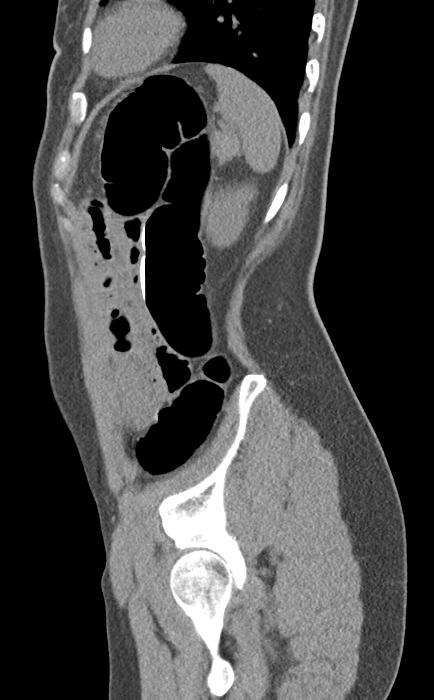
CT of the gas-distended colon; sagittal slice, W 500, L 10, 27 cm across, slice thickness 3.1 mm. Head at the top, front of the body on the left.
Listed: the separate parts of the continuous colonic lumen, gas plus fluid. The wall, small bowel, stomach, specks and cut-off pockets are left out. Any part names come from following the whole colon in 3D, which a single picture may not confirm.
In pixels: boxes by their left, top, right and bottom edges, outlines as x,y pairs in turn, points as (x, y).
Position: prone (face down), as the fluid layers on the front side.
The plane lies 8 cm left of the midline. Colon lumen: 4 pieces.
| Part | Place | Width | Content |
| --- | --- | --- | --- |
| left colic (splenic) flexure running into the transverse colon | outline (160,77,177,79,194,93,203,110,204,123,186,136,182,120,175,119,175,144,159,146,165,165,156,196,145,208,124,213,114,208,107,187,123,184,103,174,109,120,113,111,149,79) | 3.6 cm | filled with gas |
| sigmoid-descending junction | outline (202,381,217,386,221,392,219,405,203,438,177,465,161,471,149,469,139,452,141,441,147,438,152,427,160,423,161,413,182,397,184,390) | 2.8 cm | no fluid |
| descending colon | (l=140, t=141, r=208, b=355) | 3.9 cm | under 5% fluid, tagged (850 HU), up to 4 mm deep, fluid at (l=141, t=228, r=146, b=249) and (l=140, t=255, r=146, b=295) |
| descending colon near the sigmoid colon | (l=206, t=360, r=227, b=380) | 1.1 cm | filled with gas |